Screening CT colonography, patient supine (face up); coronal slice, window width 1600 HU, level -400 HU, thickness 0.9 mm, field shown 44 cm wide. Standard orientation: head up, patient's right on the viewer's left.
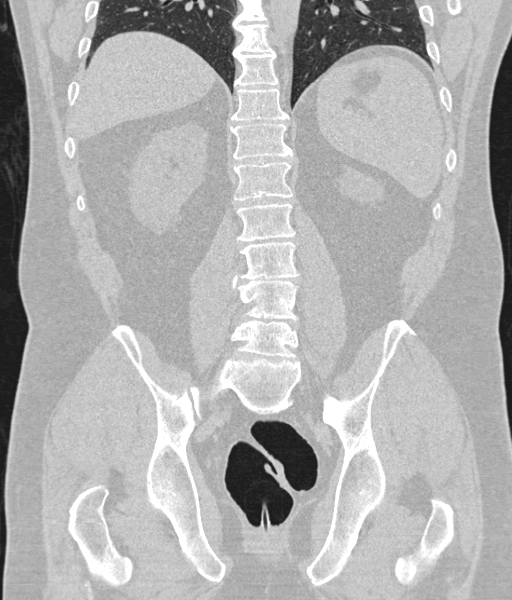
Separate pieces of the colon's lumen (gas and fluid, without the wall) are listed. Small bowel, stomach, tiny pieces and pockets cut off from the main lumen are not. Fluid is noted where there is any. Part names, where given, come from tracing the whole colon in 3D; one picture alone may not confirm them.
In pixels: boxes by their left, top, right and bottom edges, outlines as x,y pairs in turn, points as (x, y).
The open lumen of the colon shows in 2 places.
Rectum, near the midline, at outline (237,443,247,443,265,457,276,473,267,462,263,464,263,469,290,496,292,504,282,522,271,524,266,501,262,500,259,524,252,524,232,497,225,478,229,456): 3.6 cm wide. Upper rectum or lowest sigmoid colon at outline (256,422,287,424,311,447,316,459,316,475,312,486,297,490,289,483,284,465,252,434,251,429): 2.9 cm wide.